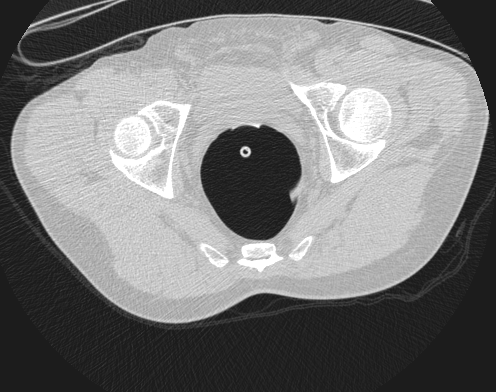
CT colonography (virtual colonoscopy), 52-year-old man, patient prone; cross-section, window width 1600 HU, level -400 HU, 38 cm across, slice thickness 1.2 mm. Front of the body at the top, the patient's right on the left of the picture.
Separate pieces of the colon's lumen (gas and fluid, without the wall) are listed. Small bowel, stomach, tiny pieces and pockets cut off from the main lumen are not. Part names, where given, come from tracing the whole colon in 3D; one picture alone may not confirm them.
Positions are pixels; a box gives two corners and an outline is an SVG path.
The slice lies about 11 cm below the top of the iliac crests. Colon lumen: one piece.
Rectum near the sigmoid colon, across the midline, at x1=201 y1=126 x2=300 y2=239: 6.8 cm wide, gas-filled; some tagged residue lies along the wall.